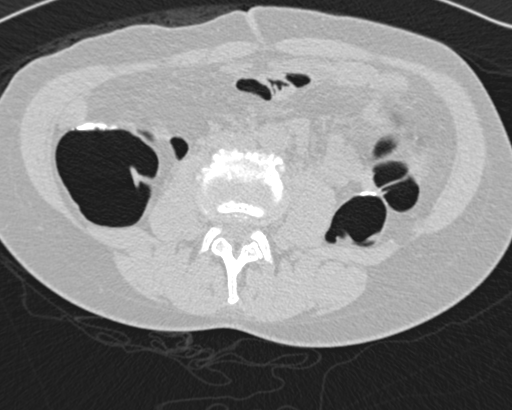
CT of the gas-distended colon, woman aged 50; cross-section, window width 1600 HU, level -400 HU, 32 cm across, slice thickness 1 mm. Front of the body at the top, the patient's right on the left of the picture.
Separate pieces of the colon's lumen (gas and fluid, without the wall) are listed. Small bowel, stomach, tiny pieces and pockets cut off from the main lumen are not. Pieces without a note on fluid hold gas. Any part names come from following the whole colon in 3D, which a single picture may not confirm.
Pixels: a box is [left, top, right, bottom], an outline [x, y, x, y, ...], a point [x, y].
The fluid lies against the anterior wall of the bowel, so the patient is prone (face down).
Height: about 3 cm above the top of the iliac crests. The open lumen of the colon shows in 4 places.
Ascending colon, on the patient's right, at [56, 123, 157, 226]: 4.5 cm wide, fluid fills about 5%, contrast-tagged, about 490 HU, up to 6 mm deep, fluid at [75, 123, 115, 131]. Descending colon, on the patient's left, at [326, 197, 385, 242]: 2.5 cm wide, gas, with bright residue at its wall. Transverse colon, on the patient's left, at outline [392, 163, 398, 164, 405, 169, 404, 174, 398, 178, 389, 180, 378, 186, 374, 179, 376, 173, 375, 168]: 1.0 cm wide. Transverse colon, on the patient's left, at [383, 179, 418, 210]: 1.7 cm wide.
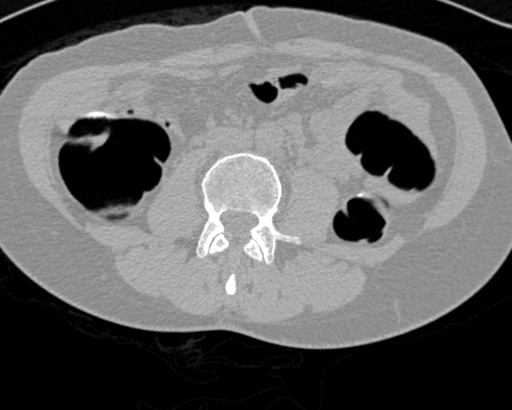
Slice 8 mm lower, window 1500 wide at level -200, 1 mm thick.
The open lumen of the colon shows in 3 places.
Ascending colon near the cecum, on the patient's right, at [59, 112, 169, 209]: 3.9 cm wide, 5% of it is fluid, tagged bright, near 300 HU, up to 6 mm deep, fluid at [82, 112, 126, 120]. Descending colon, on the patient's left, at [334, 199, 384, 241]: 2.0 cm wide. Sigmoid colon, on the patient's left, at outline [366, 112, 377, 112, 401, 124, 426, 148, 434, 168, 426, 186, 419, 189, 394, 184, 389, 179, 392, 165, 382, 174, 373, 174, 363, 166, 363, 153, 354, 153, 346, 138, 351, 125]: 2.9 cm wide.
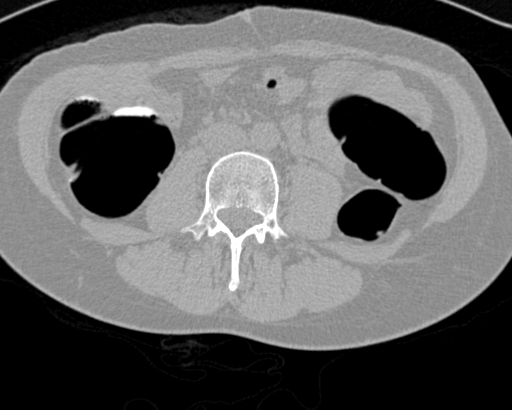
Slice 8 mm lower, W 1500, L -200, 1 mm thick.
The open lumen of the colon shows in 4 places.
Ascending colon near the cecum, on the patient's right, at [60, 106, 174, 216]: 5.0 cm wide, about 5% fluid, tagged bright, near 620 HU, up to 8 mm deep, fluid at [112, 106, 155, 118]. Cecum near the ascending colon, on the patient's right, at outline [81, 96, 89, 96, 94, 98, 91, 106, 95, 108, 95, 112, 70, 126, 64, 126, 62, 122, 62, 117, 65, 110, 71, 104, 71, 101, 73, 99]: 1.4 cm wide, about 20% fluid, tagged bright, near 260 HU, up to 5 mm deep, fluid at [71, 96, 94, 103]. Sigmoid colon, on the patient's left, at outline [353, 96, 385, 106, 429, 134, 445, 167, 444, 178, 435, 192, 423, 198, 409, 198, 385, 185, 380, 177, 369, 176, 346, 155, 342, 146, 347, 137, 335, 135, 329, 113, 334, 104]: 4.2 cm wide. Descending colon near the sigmoid colon, on the patient's left, at [338, 190, 400, 239]: 2.6 cm wide.